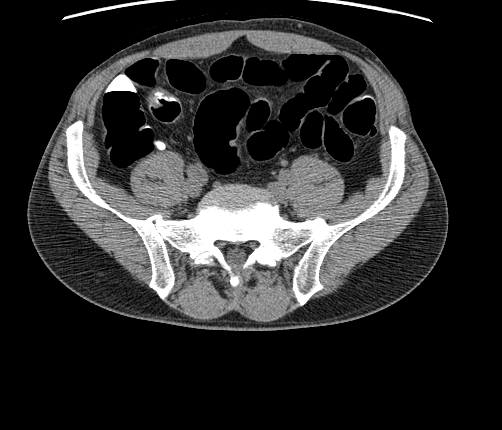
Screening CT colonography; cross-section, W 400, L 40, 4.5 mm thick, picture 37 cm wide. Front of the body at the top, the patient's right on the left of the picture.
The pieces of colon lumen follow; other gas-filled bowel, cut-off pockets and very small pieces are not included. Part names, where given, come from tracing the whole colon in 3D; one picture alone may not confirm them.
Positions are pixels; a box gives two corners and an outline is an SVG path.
Patient prone: fluid settles along the anterior wall.
Height: about 5 cm below the iliac crests. The open lumen of the colon shows in 3 places.
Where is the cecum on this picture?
On the patient's right, outline M120 75L126 77L133 86L138 102L136 110L143 117V123L134 133L139 134L148 129L152 136L148 150L120 165L112 158L114 144L106 143L109 128L103 112L106 90Z, 2.5 cm wide, fluid fills about 10%, tagged (1050 HU), up to 15 mm deep, fluid at x1=106 y1=75 x2=135 y2=94.
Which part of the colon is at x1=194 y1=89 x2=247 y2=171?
Sigmoid colon, 3.0 cm wide, filled with gas.
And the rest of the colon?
Sigmoid colon near the descending colon, on the patient's left, x1=344 y1=99 x2=373 y2=133, 1.9 cm wide, no fluid.